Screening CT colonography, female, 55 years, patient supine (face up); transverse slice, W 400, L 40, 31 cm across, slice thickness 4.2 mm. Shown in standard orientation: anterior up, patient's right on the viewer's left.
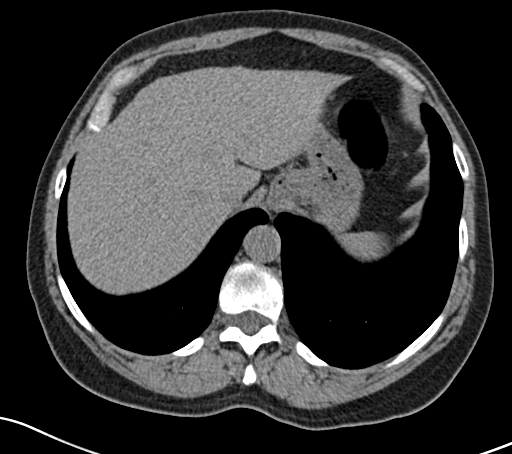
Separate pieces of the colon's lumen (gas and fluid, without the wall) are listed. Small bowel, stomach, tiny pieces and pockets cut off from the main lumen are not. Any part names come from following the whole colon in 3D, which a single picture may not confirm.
Boxes give (left top right bottom), outlines (x y x y ...) and points (x y), in pixels.
Level: about 14 cm above the iliac crests. Colon lumen: one piece.
1. Splenic flexure, on the patient's left: (343 108 382 161); 1.9 cm wide; gas only.
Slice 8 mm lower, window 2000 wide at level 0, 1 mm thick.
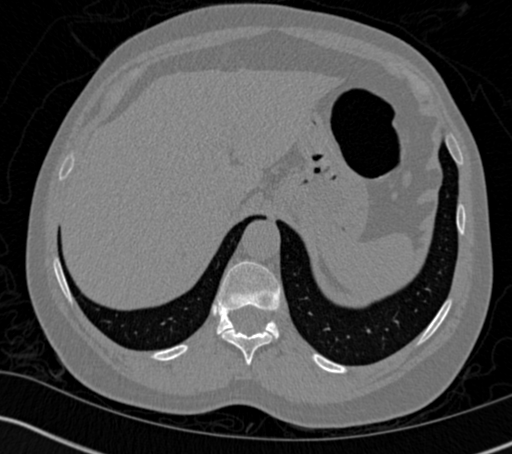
One piece of colon lumen.
1. Splenic flexure, on the patient's left: (331 89 398 177); 3.6 cm wide; gas only.
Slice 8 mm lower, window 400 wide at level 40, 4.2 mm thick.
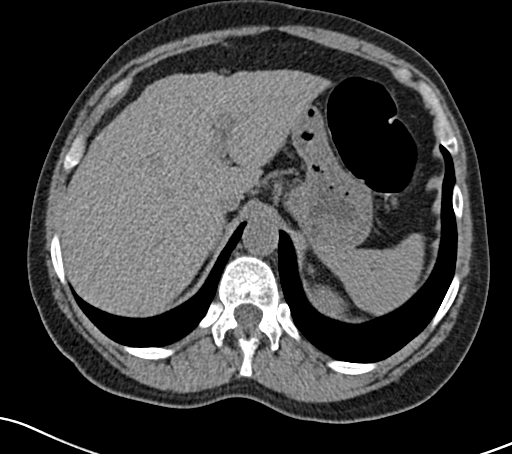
The open lumen of the colon shows in one place.
1. Splenic flexure, on the patient's left: (328 79 413 190); 3.6 cm wide; gas-filled, no fluid.